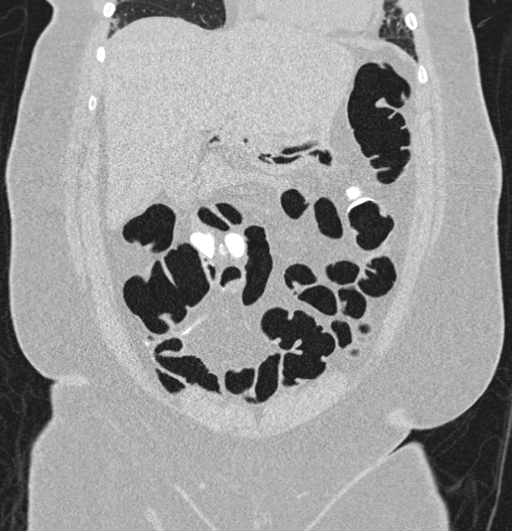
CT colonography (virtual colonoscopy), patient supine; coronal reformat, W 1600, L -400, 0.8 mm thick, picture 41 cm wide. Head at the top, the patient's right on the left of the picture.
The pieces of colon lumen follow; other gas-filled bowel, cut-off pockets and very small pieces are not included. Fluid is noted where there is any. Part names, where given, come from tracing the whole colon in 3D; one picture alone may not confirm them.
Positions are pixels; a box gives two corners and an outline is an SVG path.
The open lumen of the colon shows in 7 places.
1. Loop of colon, on the patient's right: x1=123 y1=204 x2=174 y2=251; 2.7 cm wide.
2. Loop of colon, on the patient's right: outline M184 244L196 251L208 289L193 305L183 306L185 314L179 321L176 322L173 314L167 311L159 313L158 319L168 327L163 332H154L127 304L124 285L133 276L147 283L153 274V266L159 262L167 279L177 288L165 257Z; 2.8 cm wide.
3. Loop of colon, on the patient's right: x1=191 y1=233 x2=244 y2=258; 1.5 cm wide; filled with fluid, tagged bright, near 890 HU.
4. Loop of colon, on the patient's left: outline M274 308L285 310L289 321L295 311H302L313 319L317 327L322 328L321 333H327L333 338L332 351L319 357L324 368L315 377H295V383L284 384V357L288 353L302 355L303 350L297 348L303 341L300 337L297 338L290 348H283L279 344L282 341L280 336L271 338L264 331L262 319L267 311Z; 2.1 cm wide.
5. Loop of colon, on the patient's left: x1=347 y1=188 x2=359 y2=199; 0.8 cm wide; fluid-filled, almost no gas, tagged (710 HU).
6. Loop of colon, on the patient's left: x1=348 y1=63 x2=409 y2=183; 3.1 cm wide.
7. Loop of colon, on the patient's left: outline M359 198H371L374 200L378 214L382 218L388 216L393 223L385 238L378 246L372 249H365L358 244L357 236L360 232L351 226L348 208L355 205Z; 2.4 cm wide; about 10% fluid, tagged (570 HU), fluid at x1=348 y1=198 x2=375 y2=213.